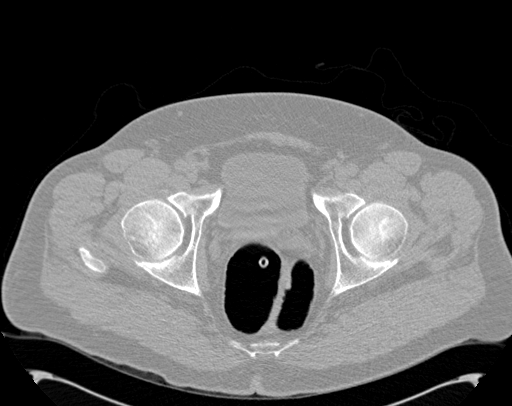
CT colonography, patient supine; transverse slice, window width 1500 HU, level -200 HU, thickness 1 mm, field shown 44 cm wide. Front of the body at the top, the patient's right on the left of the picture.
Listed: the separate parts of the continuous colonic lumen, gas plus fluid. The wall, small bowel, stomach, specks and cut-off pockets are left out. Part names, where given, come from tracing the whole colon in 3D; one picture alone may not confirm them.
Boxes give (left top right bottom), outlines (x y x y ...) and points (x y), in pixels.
The slice lies about 15 cm below the top of the iliac crests. Colon lumen: 2 pieces.
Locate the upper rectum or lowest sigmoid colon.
Outline (298 262 308 265 308 268 312 271 312 296 301 325 296 328 283 329 279 327 278 319 286 292 292 287 292 270), 2.2 cm wide, gas-filled, no fluid.
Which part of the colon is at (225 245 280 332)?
Rectum, 4.4 cm wide, no fluid.